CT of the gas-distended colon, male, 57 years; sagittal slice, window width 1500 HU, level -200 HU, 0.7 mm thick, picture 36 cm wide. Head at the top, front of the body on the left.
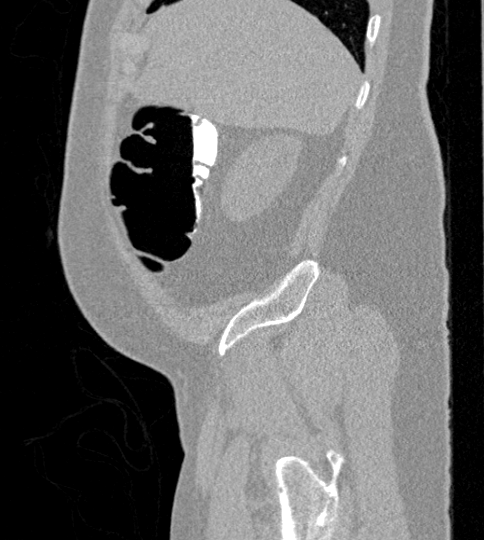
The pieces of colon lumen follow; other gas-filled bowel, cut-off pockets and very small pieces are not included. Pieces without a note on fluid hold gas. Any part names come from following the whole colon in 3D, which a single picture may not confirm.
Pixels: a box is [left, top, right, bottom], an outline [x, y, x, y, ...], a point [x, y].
Position: supine (lying on the back), as the fluid layers on the back side.
The plane lies 11 cm right of the midline. 2 separate pieces of colon lumen.
Colonic loop at [110, 107, 216, 260]: 5.1 cm wide, about 15% fluid, contrast-tagged, about 960 HU, fluid at [188, 115, 216, 222]. Colonic loop at [141, 258, 161, 271]: 0.6 cm wide.